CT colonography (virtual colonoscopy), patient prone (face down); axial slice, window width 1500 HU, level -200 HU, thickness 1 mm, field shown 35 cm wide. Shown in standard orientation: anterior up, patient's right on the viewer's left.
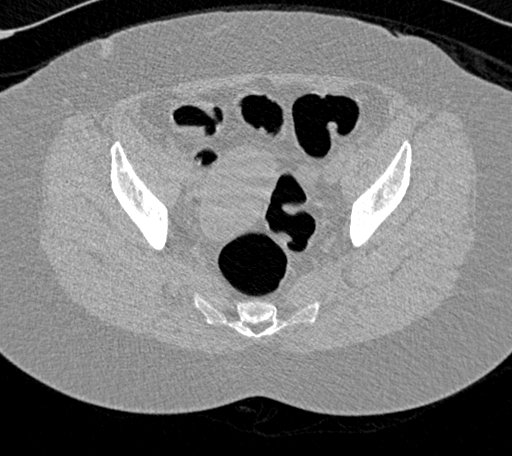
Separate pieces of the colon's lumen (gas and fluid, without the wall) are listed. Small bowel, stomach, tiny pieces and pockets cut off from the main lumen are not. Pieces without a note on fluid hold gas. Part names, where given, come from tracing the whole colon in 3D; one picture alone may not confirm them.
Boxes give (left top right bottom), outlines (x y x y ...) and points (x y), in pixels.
The slice lies about 9 cm below the top of the iliac crests. 5 separate pieces of colon lumen.
| Part | Side | Place | Width |
| --- | --- | --- | --- |
| sigmoid colon | on the patient's right | outline (186 106 195 107 213 120 213 122 215 123 214 131 210 134 207 131 207 126 205 124 179 124 174 118 174 113 181 107) | 1.2 cm |
| sigmoid colon | on the patient's right | (197 151 215 164) | 0.7 cm |
| upper rectum or lowest sigmoid colon | near the midline | (219 234 286 294) | 4.0 cm |
| sigmoid colon | near the midline | outline (281 176 291 176 302 190 305 198 300 201 282 202 280 208 290 216 306 213 313 219 313 231 301 250 290 248 288 243 294 244 293 238 285 230 271 228 266 218 273 192) | 1.7 cm |
| sigmoid colon | on the patient's left | (293 94 358 156) | 2.5 cm |
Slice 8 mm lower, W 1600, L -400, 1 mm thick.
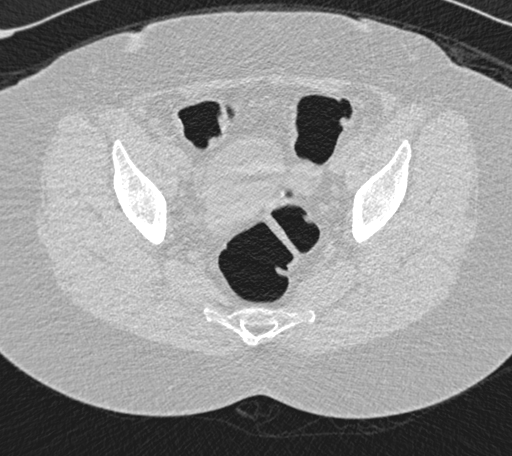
The open lumen of the colon shows in 4 places.
| Part | Side | Place | Width |
| --- | --- | --- | --- |
| sigmoid colon | on the patient's right | (179 102 219 147) | 2.3 cm |
| upper rectum or lowest sigmoid colon | near the midline | (219 223 292 301) | 3.6 cm |
| sigmoid colon | on the patient's left | outline (284 207 300 208 305 213 301 215 303 220 307 224 314 224 317 228 318 237 308 250 299 250 273 216 273 211) | 1.7 cm |
| sigmoid colon | on the patient's left | (295 95 351 163) | 2.9 cm |
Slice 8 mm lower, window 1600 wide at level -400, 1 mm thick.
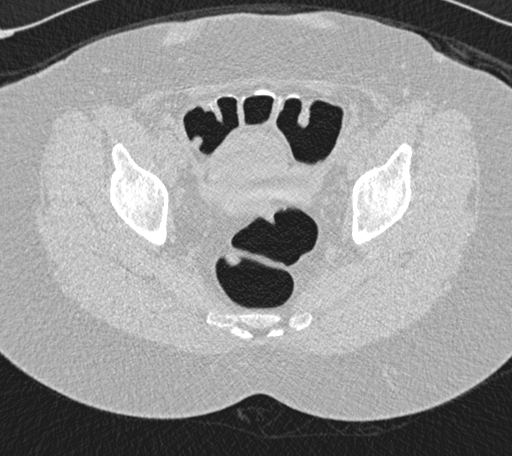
Colon lumen: 5 pieces.
| Part | Side | Place | Width | Content |
| --- | --- | --- | --- | --- |
| sigmoid colon | on the patient's right | outline (222 98 232 98 236 101 237 125 207 153 200 150 203 143 202 136 196 134 189 138 184 117 197 107 205 113 213 113 215 120 222 125 223 115 218 104 218 100) | 1.7 cm | gas |
| upper rectum or lowest sigmoid colon | near the midline | (216 259 292 307) | 3.0 cm | gas |
| upper rectum or lowest sigmoid colon | near the midline | outline (287 210 304 213 314 222 317 232 312 247 301 253 292 263 286 264 263 253 233 245 233 237 258 218 274 225 275 214) | 2.9 cm | gas |
| sigmoid colon | near the midline | (244 90 275 123) | 1.8 cm | fluid fills about 15%, tagged bright, near 650 HU, up to 6 mm deep, fluid at (254 90 275 98) |
| sigmoid colon | on the patient's left | outline (291 94 297 95 300 102 296 123 302 129 309 124 310 108 316 101 341 110 340 127 334 144 323 158 312 162 297 159 290 142 279 128 277 119 284 109 285 97) | 2.4 cm | a little fluid, tagged (340 HU), up to 5 mm deep, fluid at (285 94 298 100) |